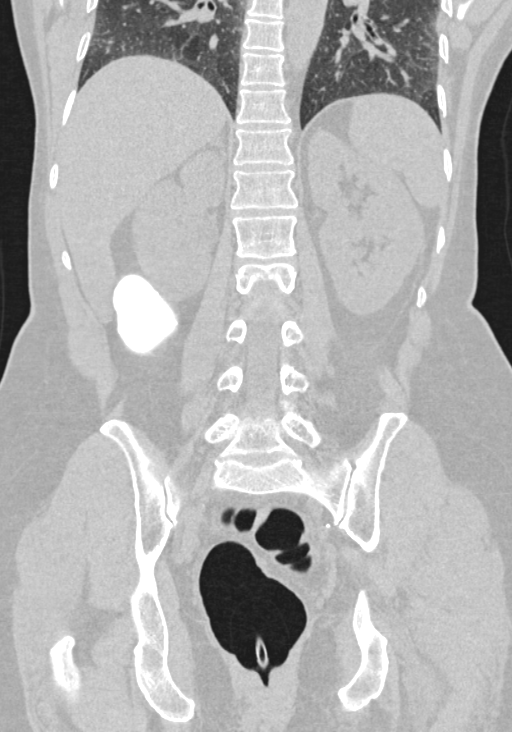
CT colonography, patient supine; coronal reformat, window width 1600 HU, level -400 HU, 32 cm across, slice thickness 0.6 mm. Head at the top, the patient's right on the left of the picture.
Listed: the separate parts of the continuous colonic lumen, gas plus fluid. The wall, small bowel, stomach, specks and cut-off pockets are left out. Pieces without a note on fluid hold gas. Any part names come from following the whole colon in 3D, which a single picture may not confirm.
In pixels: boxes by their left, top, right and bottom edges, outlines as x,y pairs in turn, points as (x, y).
4 separate pieces of colon lumen.
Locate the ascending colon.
On the patient's right, (l=113, t=275, r=177, b=352), 3.4 cm wide, filled with fluid, tagged (980 HU).
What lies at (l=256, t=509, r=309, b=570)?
Sigmoid colon near the rectum, 2.3 cm wide.
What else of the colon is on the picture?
Rectum, near the midline, outline (225,543,248,550,260,571,289,590,304,610,303,629,283,661,270,667,266,685,253,667,244,666,235,653,220,643,201,594,203,564,215,546), 5.2 cm wide.
Sigmoid colon, near the midline, (l=235, t=511, r=255, b=530), 1.0 cm wide.